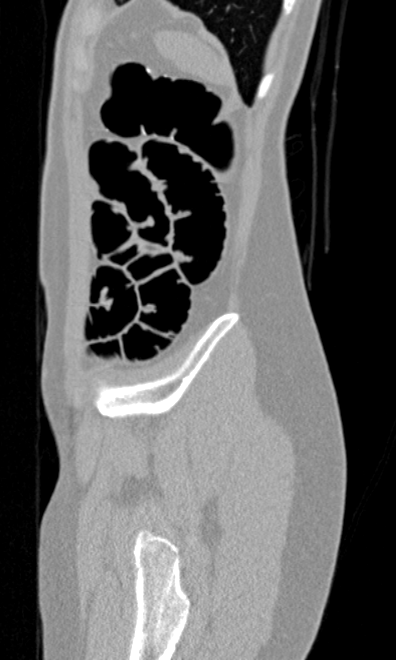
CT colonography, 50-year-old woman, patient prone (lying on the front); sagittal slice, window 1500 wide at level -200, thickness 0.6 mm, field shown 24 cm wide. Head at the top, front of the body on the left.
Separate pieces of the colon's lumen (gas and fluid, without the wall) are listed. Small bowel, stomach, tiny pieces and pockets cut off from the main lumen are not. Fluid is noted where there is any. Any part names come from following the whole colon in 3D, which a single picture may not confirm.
Pixels: a box is [left, top, right, bottom], an outline [x, y, x, y, ...], a point [x, y].
The plane lies 10 cm left of the midline. Colon lumen: one piece.
1. Descending colon running into the left colic (splenic) flexure: outline [129, 63, 141, 65, 153, 81, 159, 77, 172, 83, 194, 81, 219, 98, 218, 111, 210, 124, 224, 122, 230, 130, 232, 149, 226, 167, 215, 167, 176, 140, 176, 127, 168, 135, 160, 135, 147, 133, 141, 123, 139, 133, 133, 136, 122, 136, 106, 127, 101, 109, 112, 96, 112, 77, 118, 67]; 3.1 cm wide.